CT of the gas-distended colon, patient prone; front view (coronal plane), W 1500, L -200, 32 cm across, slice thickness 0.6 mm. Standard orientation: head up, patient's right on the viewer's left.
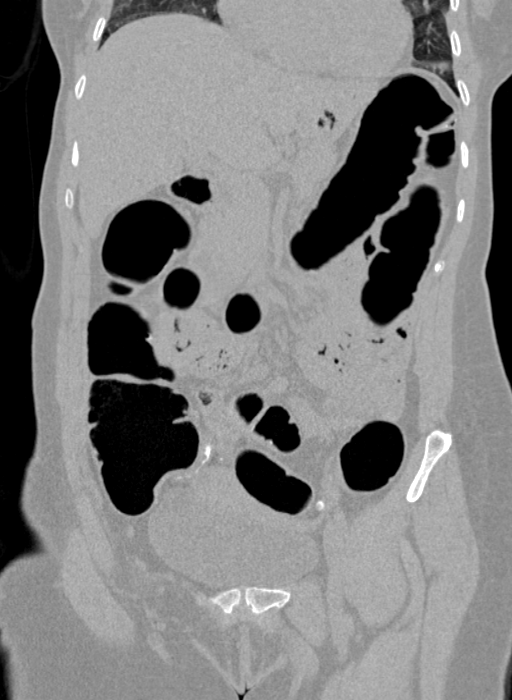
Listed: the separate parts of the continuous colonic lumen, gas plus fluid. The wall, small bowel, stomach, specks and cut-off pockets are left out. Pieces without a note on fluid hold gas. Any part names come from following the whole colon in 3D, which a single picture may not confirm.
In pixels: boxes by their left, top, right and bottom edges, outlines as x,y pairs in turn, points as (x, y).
The open lumen of the colon shows in 12 places.
1. Ascending colon running into the cecum, on the patient's right: outline (106,303,129,307,145,322,147,336,144,341,151,347,156,364,171,371,171,379,140,378,124,371,93,373,89,365,89,322); 3.5 cm wide.
2. Cecum, on the patient's right: (l=89, t=380, r=197, b=513); 4.9 cm wide.
3. Right colic (hepatic) flexure, on the patient's right: (l=102, t=201, r=189, b=281); 4.2 cm wide.
4. Transverse colon, on the patient's right: (l=164, t=269, r=198, b=307); 2.1 cm wide.
5. Transverse colon, near the midline: (l=226, t=294, r=259, b=332); 2.0 cm wide.
6. Sigmoid colon, near the midline: outline (245,452,261,454,281,468,285,476,294,477,308,486,310,493,297,512,276,510,248,492,236,470,238,458); 2.4 cm wide.
7. Sigmoid colon, near the midline: outline (253,394,255,394,256,397,260,399,261,407,256,414,248,421,241,414,240,408,237,403,245,395); 1.3 cm wide.
8. Sigmoid colon, near the midline: outline (270,407,281,407,287,413,287,423,290,425,293,424,297,429,299,442,296,447,288,449,287,451,286,449,280,449,272,438,266,438,255,429); 1.7 cm wide.
9. Splenic flexure running into the transverse colon, on the patient's left: outline (408,76,429,83,451,112,431,127,417,124,413,128,420,138,411,159,414,168,406,175,406,183,397,191,393,204,377,213,367,228,323,263,304,268,292,254,293,238,304,229,331,180,347,162,367,107,392,81); 3.9 cm wide.
10. Junction of the sigmoid and descending colon, on the patient's left: (l=341, t=421, r=402, b=489); 3.4 cm wide.
11. Descending colon, on the patient's left: outline (422,187,436,193,439,210,427,261,409,304,390,320,379,323,362,304,369,269,378,253,391,251,381,243,384,224,407,209,414,193); 3.0 cm wide.
12. Descending colon near the splenic flexure, on the patient's left: (l=427, t=131, r=453, b=165); 1.6 cm wide.